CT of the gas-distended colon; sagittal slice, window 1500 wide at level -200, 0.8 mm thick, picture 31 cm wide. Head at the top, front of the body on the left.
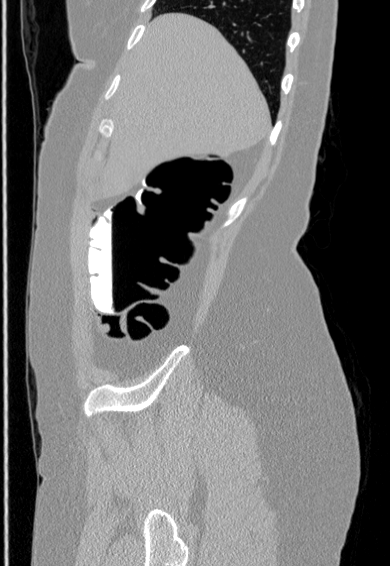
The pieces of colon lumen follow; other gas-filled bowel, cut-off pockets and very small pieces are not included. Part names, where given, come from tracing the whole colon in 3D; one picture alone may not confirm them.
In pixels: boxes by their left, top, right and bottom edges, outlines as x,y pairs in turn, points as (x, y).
Position: prone (lying on the front), as the fluid layers on the anterior side.
The plane lies 10 cm right of the midline. Colon lumen: one piece.
1. Stretch from the right colic (hepatic) flexure to the cecum: outline (182,157,222,160,228,164,232,179,221,182,230,187,226,199,219,202,211,197,209,201,217,207,205,208,211,217,198,231,186,233,192,252,185,262,158,257,161,263,178,269,174,280,163,279,168,284,165,289,136,281,156,298,136,300,119,311,99,310,91,298,90,230,110,206,128,197,133,198,136,212,143,216,146,206,138,202,138,191,162,193,159,187,148,185,146,178,158,165); 5.5 cm wide; 20% of it is fluid, tagged bright, near 1000 HU, up to 23 mm deep, fluid at (l=136, t=190, r=144, b=202) and (l=88, t=205, r=116, b=312).